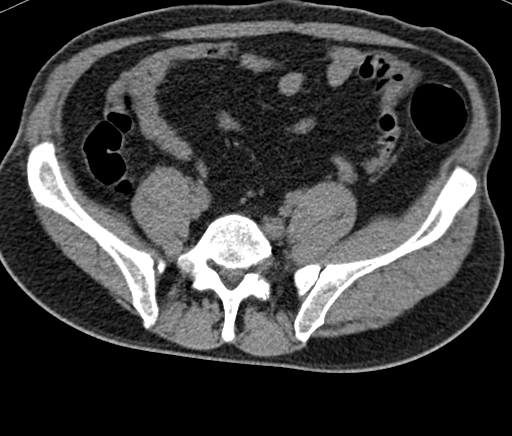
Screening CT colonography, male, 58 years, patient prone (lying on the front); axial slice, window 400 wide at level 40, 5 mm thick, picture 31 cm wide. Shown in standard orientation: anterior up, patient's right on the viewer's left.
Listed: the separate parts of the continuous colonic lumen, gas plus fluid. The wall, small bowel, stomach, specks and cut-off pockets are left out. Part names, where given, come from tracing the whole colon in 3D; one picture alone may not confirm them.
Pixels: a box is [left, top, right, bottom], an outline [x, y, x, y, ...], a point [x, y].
Level: about 3 cm below the top of the iliac crests. One piece of colon lumen.
1. Colon, on the patient's left: [413, 86, 463, 140]; 2.9 cm wide; no fluid.